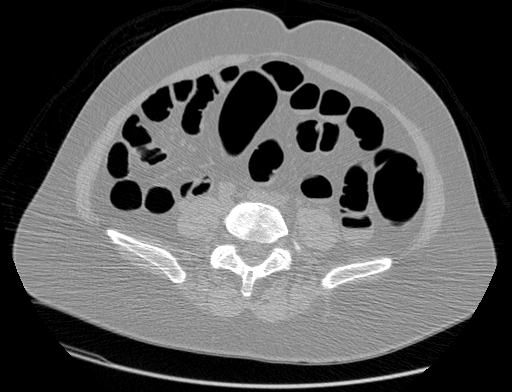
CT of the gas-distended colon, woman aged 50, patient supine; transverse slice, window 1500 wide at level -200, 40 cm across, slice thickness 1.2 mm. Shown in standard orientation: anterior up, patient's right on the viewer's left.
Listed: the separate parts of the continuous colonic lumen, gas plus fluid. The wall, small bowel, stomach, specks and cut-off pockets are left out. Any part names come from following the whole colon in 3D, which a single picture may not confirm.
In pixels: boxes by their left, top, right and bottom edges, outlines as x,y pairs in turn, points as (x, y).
Level: about 1 cm below the iliac crests. 2 separate pieces of colon lumen.
1. Sigmoid colon, near the midline: outline (251,71,260,74,272,85,276,100,272,110,242,150,231,153,224,146,219,132,220,115,233,87,242,75); 3.5 cm wide; gas only.
2. Sigmoid-descending junction, on the patient's left: (l=373, t=150, r=422, b=221); 3.8 cm wide; no fluid.